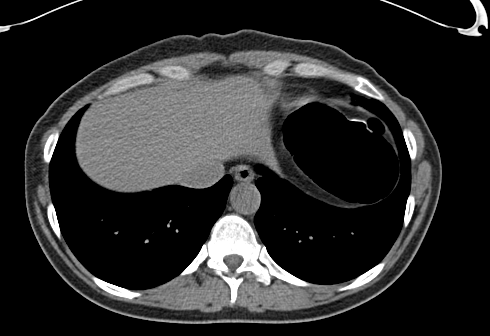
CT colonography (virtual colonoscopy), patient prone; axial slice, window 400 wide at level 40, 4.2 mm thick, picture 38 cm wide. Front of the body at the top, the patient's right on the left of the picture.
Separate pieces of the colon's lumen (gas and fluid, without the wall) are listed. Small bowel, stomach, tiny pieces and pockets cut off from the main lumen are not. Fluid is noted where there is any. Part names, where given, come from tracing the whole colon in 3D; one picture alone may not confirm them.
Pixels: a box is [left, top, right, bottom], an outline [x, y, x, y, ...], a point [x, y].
Height: about 23 cm above the iliac crests. The open lumen of the colon shows in 2 places.
1. Splenic flexure running into the transverse colon, on the patient's left: [285, 105, 396, 201]; 5.5 cm wide.
2. Splenic flexure, on the patient's left: [369, 120, 382, 130]; 0.6 cm wide.